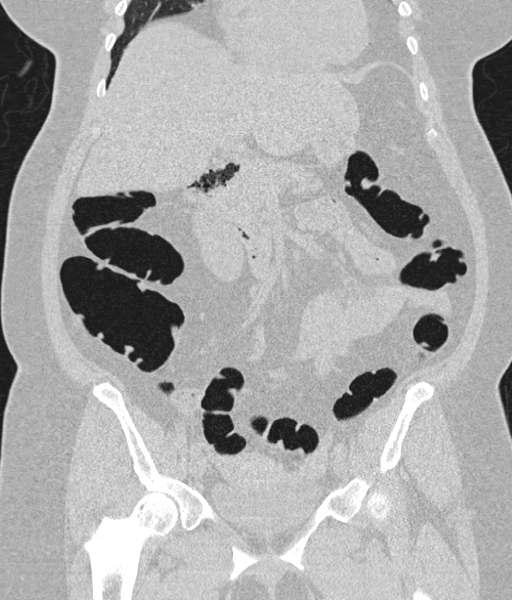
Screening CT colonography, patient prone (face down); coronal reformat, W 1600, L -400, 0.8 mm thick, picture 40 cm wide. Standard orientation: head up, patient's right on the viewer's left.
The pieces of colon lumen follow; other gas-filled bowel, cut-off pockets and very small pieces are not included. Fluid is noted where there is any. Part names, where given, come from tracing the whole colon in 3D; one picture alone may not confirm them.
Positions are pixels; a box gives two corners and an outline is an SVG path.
The open lumen of the colon shows in 11 places.
1. Ascending colon near the cecum, on the patient's right: outline M80 256L96 263V270L108 268L138 281L135 284L142 293L156 292L178 306L182 322L170 326L173 346L157 368L141 369L138 365L143 358L129 357L135 349L132 345L124 344L123 353L115 350L102 340L105 337L101 331L95 336L90 333L83 321L84 314L73 310L60 272L67 259Z; 4.7 cm wide.
2. Transverse colon running into the hepatic flexure, on the patient's right: outline M133 191L149 192L154 198V205L143 206L141 213L131 221L121 222L122 219H115L90 225L81 233L73 218L75 214L73 205L78 199L106 196L132 198L130 192Z; 2.1 cm wide.
3. Transverse colon, on the patient's right: outline M120 227L158 235L180 256V273L166 284L161 279L149 280L150 268L143 277L138 276L133 271L109 263L110 257L101 258L87 246L85 240L96 231Z; 3.3 cm wide.
4. Sigmoid colon, on the patient's right: outline M229 368L239 372L243 380L239 388L228 387L226 390L233 399L230 410H206L202 407V400L206 394L207 388L214 379H225L226 377L221 371Z; 1.8 cm wide.
5. Sigmoid colon, on the patient's right: outline M207 413L215 416L227 415L229 417L232 429L224 436L229 437L235 433L244 439L245 443L239 451L230 454L220 452L217 450L214 442H209L204 432L205 428L203 423V420L205 419L204 415Z; 1.8 cm wide.
6. Sigmoid colon, near the midline: x1=252 y1=418 x2=266 y2=432; 0.9 cm wide.
7. Sigmoid colon, on the patient's left: outline M284 418L293 420L296 423L294 426L295 432L304 425L313 429L317 436V442L313 450L306 453L302 446L295 447L291 450L285 446L281 437L275 442L269 440L268 435L273 423Z; 1.6 cm wide.
8. Junction of the sigmoid and descending colon, on the patient's left: outline M382 369H388L395 375L390 386L378 396H373L371 401L356 414L338 418L334 412V405L345 393L353 394L349 387L351 383L365 373L369 372L375 375L377 371Z; 2.0 cm wide.
9. Transverse colon near the left colic (splenic) flexure, on the patient's left: outline M357 152L368 156L377 169L375 179L367 176L361 178L359 185L363 190L377 186V197L384 190L392 191L400 200L421 209L417 216L419 220L424 215L427 216L428 220L418 237H413L412 232L403 237L388 232L353 195L347 193L346 187L352 185L345 177L349 158Z; 2.7 cm wide.
10. Transverse colon, on the patient's left: outline M447 248L459 251L461 255L457 260L465 265V271L462 274L455 273L453 282H446L438 288L428 289L410 285L401 280L402 270L416 256L429 254L428 261L435 262L442 254L441 251Z; 2.2 cm wide.
11. Descending colon, on the patient's left: x1=414 y1=314 x2=447 y2=350; 2.0 cm wide.